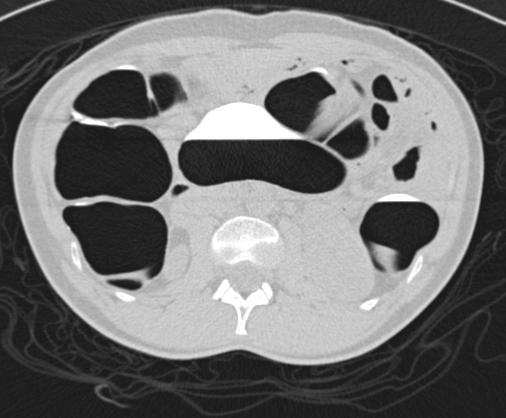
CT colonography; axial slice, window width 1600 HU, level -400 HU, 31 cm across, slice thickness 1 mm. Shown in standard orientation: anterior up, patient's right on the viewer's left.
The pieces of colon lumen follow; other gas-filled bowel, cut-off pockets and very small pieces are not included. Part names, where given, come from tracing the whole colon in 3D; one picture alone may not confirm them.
In pixels: boxes by their left, top, right and bottom edges, outlines as x,y pairs in turn, points as (x, y).
The fluid lies against the front wall of the bowel, so the patient is prone (lying on the front).
Level: about 10 cm above the top of the iliac crests. Colon lumen: 8 pieces.
1. Colon, on the patient's right: (l=55, t=113, r=171, b=201); 4.4 cm wide; a little fluid, tagged bright, near 620 HU, fluid at (l=75, t=113, r=106, b=126).
2. Colon, on the patient's right: (l=63, t=202, r=166, b=276); 4.2 cm wide; no fluid.
3. Colon, on the patient's right: (l=74, t=65, r=157, b=117); 2.9 cm wide; under 5% fluid, tagged (490 HU), up to 4 mm deep, fluid at (l=116, t=65, r=135, b=71).
4. Colon, on the patient's right: (l=110, t=280, r=140, b=289); 0.5 cm wide; filled with gas.
5. Colon, on the patient's right: (l=151, t=75, r=178, b=109); 1.4 cm wide; gas only.
6. Colon, across the midline: outline (314,69,321,70,318,74,334,92,317,102,305,130,278,123,300,141,318,146,341,163,344,174,336,186,303,192,263,179,198,184,185,176,179,164,180,149,208,113,233,103,265,109,266,97,276,85); 4.7 cm wide; fluid fills about 25%, tagged bright, near 860 HU, up to 24 mm deep, fluid at (l=186, t=103, r=298, b=141).
7. Colon, on the patient's left: outline (356,122,361,122,362,128,365,132,367,138,365,148,356,156,345,157,327,143,341,131); 1.8 cm wide; filled with gas.
8. Colon, on the patient's left: outline (393,194,417,198,434,211,438,221,433,237,414,252,408,265,402,269,398,268,399,252,396,249,373,241,367,244,360,232,369,209,379,199); 3.3 cm wide; fluid fills about 5%, contrast-tagged, about 900 HU, up to 6 mm deep, fluid at (l=378, t=194, r=421, b=202).